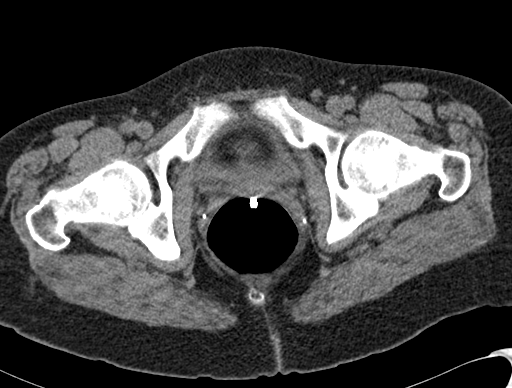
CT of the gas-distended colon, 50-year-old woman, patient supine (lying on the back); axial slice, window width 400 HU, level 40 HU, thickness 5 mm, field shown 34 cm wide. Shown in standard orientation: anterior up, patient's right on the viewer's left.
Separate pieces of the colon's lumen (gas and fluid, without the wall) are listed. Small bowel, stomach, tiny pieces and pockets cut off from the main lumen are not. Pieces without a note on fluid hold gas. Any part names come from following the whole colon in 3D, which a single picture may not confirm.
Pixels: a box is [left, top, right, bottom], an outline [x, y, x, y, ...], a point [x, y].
Height: about 15 cm below the iliac crests. One piece of colon lumen.
1. Rectum, near the midline: [209, 200, 295, 269]; 3.9 cm wide; gas-filled; some tagged residue lies along the wall.